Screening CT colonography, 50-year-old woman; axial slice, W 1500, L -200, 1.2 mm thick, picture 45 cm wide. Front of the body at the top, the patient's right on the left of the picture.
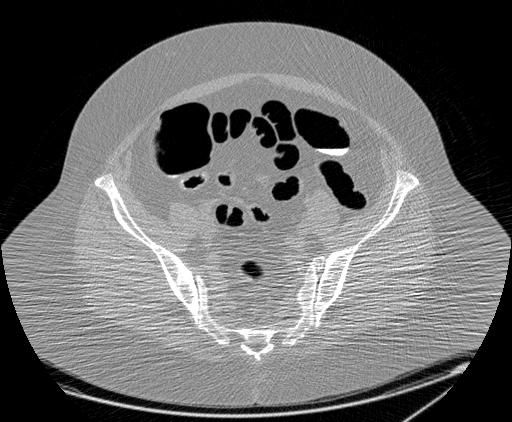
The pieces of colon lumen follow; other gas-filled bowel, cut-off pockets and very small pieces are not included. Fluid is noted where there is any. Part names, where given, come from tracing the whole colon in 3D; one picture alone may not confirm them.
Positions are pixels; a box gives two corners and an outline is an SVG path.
Position: supine, as the fluid layers on the back side.
Height: about 7 cm below the iliac crests. Colon lumen: 4 pieces.
1. Cecum, on the patient's right: x1=156 y1=103 x2=211 y2=177; 4.1 cm wide.
2. Sigmoid colon, near the midline: x1=242 y1=262 x2=258 y2=271; 0.6 cm wide.
3. Transverse colon, on the patient's left: x1=295 y1=109 x2=348 y2=154; 2.9 cm wide; fluid fills about 10%, tagged bright, near 1260 HU, up to 7 mm deep, fluid at x1=318 y1=147 x2=347 y2=154.
4. Sigmoid colon near the descending colon, on the patient's left: outline M328 161L336 162L341 166V170L352 182L353 185L351 190L362 195L365 201L364 205L354 208L342 204L339 201L321 171L322 164Z; 1.8 cm wide.
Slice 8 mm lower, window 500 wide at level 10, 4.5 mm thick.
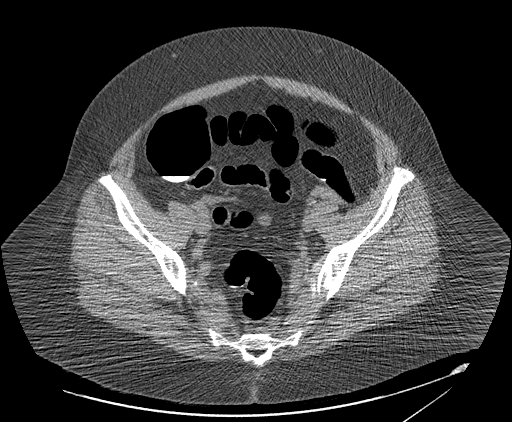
Colon lumen: 4 pieces.
1. Cecum, on the patient's right: x1=148 y1=107 x2=209 y2=181; 5.1 cm wide; about 5% fluid, contrast-tagged, about 1170 HU, up to 6 mm deep, fluid at x1=163 y1=175 x2=187 y2=181.
2. Sigmoid colon near the rectum, near the midline: outline M243 251L253 253L270 263L279 278V293L270 310L262 315H249L244 310L246 308L244 297L247 294L251 297L256 294L254 288H249L251 276L246 274L240 284H233L228 278L232 261Z; 2.3 cm wide.
3. Sigmoid colon, on the patient's left: outline M310 152H315L321 158H331L339 165L348 194L350 196L349 198L337 188L330 185L327 181V177L319 176L306 166L304 163L305 157Z; 1.7 cm wide.
4. Transverse colon, on the patient's left: x1=309 y1=127 x2=326 y2=140; 0.8 cm wide.
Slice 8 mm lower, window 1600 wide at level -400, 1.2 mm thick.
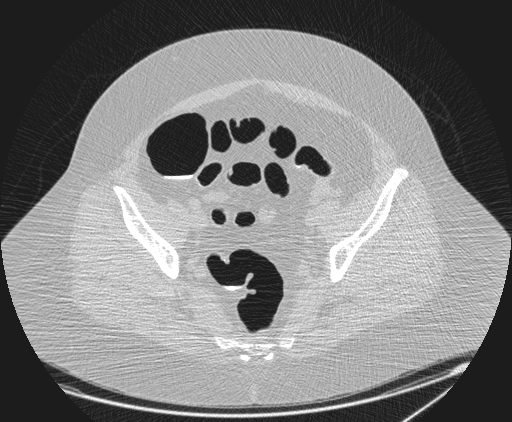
The open lumen of the colon shows in 3 places.
1. Cecum, on the patient's right: x1=147 y1=113 x2=207 y2=179; 4.9 cm wide; a little fluid, contrast-tagged, about 820 HU, up to 4 mm deep, fluid at x1=168 y1=175 x2=187 y2=179.
2. Sigmoid colon near the rectum, near the midline: outline M240 250H249L264 257L274 266L282 281V296L269 324L253 330L242 320L238 304L248 294L257 292L255 288L247 287L254 273L248 272L241 284H221L207 263L210 256H217L227 265L231 254Z; 2.8 cm wide; gas, with bright residue at its wall.
3. Sigmoid colon, on the patient's left: outline M303 147H311L321 156L328 166L327 167L329 170L327 174H320L315 172L312 168L309 167L308 164L304 162L298 164L296 163L297 153Z; 1.5 cm wide.